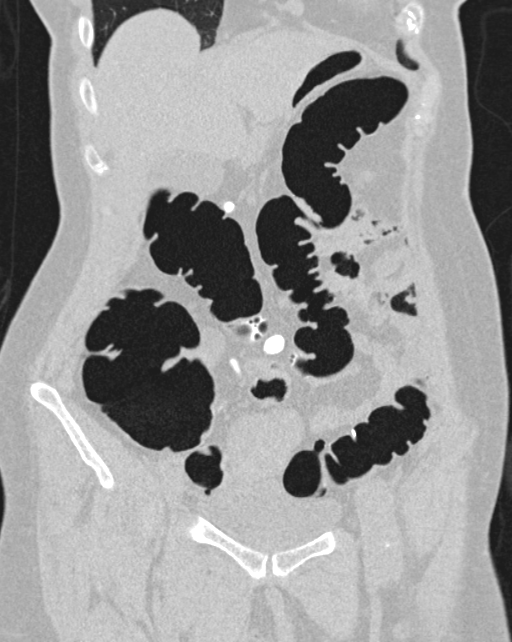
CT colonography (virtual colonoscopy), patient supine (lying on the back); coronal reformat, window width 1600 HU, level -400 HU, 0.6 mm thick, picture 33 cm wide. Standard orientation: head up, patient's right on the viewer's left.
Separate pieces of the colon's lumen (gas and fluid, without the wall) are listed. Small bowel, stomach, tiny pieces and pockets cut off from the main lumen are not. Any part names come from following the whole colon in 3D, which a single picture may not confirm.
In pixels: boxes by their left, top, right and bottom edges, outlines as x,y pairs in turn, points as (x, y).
Colon lumen: 9 pieces.
1. Cecum, on the patient's right: (l=83, t=290, r=213, b=450); 4.8 cm wide; gas only.
2. Transverse colon running into the hepatic flexure, on the patient's right: outline (159,191,169,194,168,204,189,192,197,197,191,211,208,201,223,211,222,220,228,217,239,226,253,270,251,278,257,282,261,295,260,309,254,314,264,319,261,334,239,335,228,324,237,322,237,316,219,319,211,310,214,301,199,294,203,286,193,286,186,280,194,273,192,268,183,273,179,266,175,274,170,274,155,263,150,246,159,234,154,231,147,238,144,225,152,197); 3.8 cm wide; a trace of fluid.
3. Sigmoid colon, on the patient's right: outline (210,447,216,448,219,452,220,459,218,467,221,471,221,477,218,484,211,487,207,494,206,491,209,488,201,482,194,481,186,471,186,460,194,452,197,452,199,455,211,456,213,453); 1.8 cm wide; gas only.
4. Sigmoid colon, near the midline: (l=252, t=380, r=285, b=397); 1.0 cm wide; no fluid.
5. Transverse colon, on the patient's left: outline (282,196,289,197,304,216,296,216,293,224,309,234,309,238,296,244,313,246,305,258,315,256,316,265,306,273,316,272,313,279,320,283,312,291,317,294,325,290,332,297,321,309,337,307,346,315,347,322,342,327,350,338,352,355,330,374,314,375,298,365,317,356,296,344,296,332,303,327,316,330,318,322,301,319,300,311,309,305,305,300,293,300,293,289,280,288,273,275,279,265,266,263,261,254,256,231,258,217,268,201); 2.6 cm wide; filled with gas.
6. Transverse colon, near the midline: (l=264, t=333, r=285, b=354); 1.0 cm wide; fluid-filled, almost no gas, tagged bright, near 720 HU.
7. Transverse colon, on the patient's left: outline (379,77,401,82,406,98,391,119,386,123,380,120,370,133,357,125,359,136,350,148,337,143,344,154,337,163,323,162,325,167,335,169,331,176,339,177,338,183,347,187,350,197,347,214,340,223,324,226,320,224,322,216,286,183,282,164,287,135,292,126,301,123,307,107,332,87); 3.2 cm wide; filled with gas.
8. Sigmoid colon, on the patient's left: outline (319,440,323,442,323,446,319,451,315,452,319,466,319,480,316,489,309,495,293,495,284,485,285,471,297,453,314,451,315,443); 2.2 cm wide; gas only.
9. Sigmoid colon, on the patient's left: outline (409,386,424,395,429,413,427,419,422,418,425,427,419,439,415,442,407,439,407,449,402,454,393,450,387,462,374,462,362,474,347,476,343,482,336,481,326,461,329,455,340,464,332,449,333,443,345,436,355,442,355,427,368,423,377,408,391,406,404,410,396,400,396,393); 2.7 cm wide; gas-filled, no fluid.